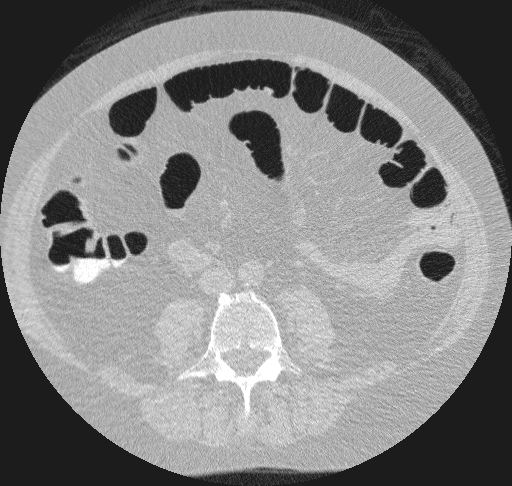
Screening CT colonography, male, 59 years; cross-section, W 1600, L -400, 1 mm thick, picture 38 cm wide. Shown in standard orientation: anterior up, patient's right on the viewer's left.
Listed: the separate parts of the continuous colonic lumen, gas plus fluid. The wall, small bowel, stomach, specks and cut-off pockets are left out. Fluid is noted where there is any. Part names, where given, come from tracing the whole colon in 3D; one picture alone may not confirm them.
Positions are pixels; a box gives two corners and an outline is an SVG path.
The fluid lies against the back wall of the bowel, so the patient is supine (face up).
The slice lies about 1 cm above the top of the iliac crests. 4 separate pieces of colon lumen.
1. Colon, on the patient's right: outline M60 192H67L76 199V206L80 211L83 220H67L55 222L46 226L44 225L43 220H45L47 216L42 210L47 203Z; 2.1 cm wide.
2. Colon, on the patient's right: outline M83 228L90 232V236L88 235L83 243L84 255L88 254L90 258L93 255L95 259L94 253L100 241L104 257L110 259L112 254L108 243L110 236H117L124 250L123 260L117 266L108 263L87 282L78 280L76 255L67 256L69 266L64 270H57L49 256L54 237L66 236Z; 1.6 cm wide; about 40% fluid, tagged bright, near 410 HU, up to 20 mm deep, fluid at x1=77 y1=256 x2=123 y2=282 and x1=54 y1=262 x2=69 y2=270.
3. Colon, on the patient's right: x1=125 y1=232 x2=146 y2=254; 1.2 cm wide.
4. Colon, on the patient's left: x1=420 y1=252 x2=454 y2=280; 1.9 cm wide.